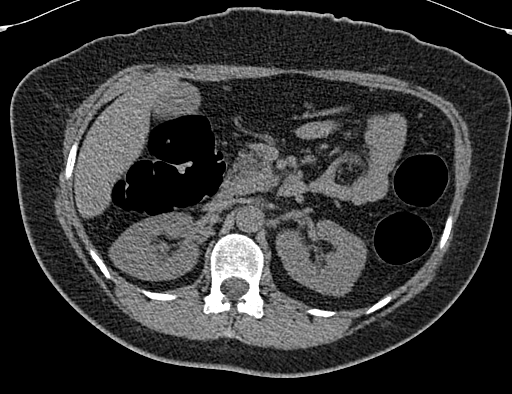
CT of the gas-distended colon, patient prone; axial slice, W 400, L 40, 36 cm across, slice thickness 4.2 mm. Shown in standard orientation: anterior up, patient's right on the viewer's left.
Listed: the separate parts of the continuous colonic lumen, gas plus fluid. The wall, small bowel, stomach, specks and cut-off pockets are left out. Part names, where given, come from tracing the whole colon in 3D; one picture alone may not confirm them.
Pixels: a box is [left, top, right, bottom], an outline [x, y, x, y, ...], a point [x, y].
The slice lies about 12 cm above the iliac crests. The open lumen of the colon shows in 3 places.
| Part | Side | Place | Width | Content |
| --- | --- | --- | --- | --- |
| transverse colon running into the hepatic flexure | on the patient's right | outline [186, 117, 207, 121, 209, 128, 202, 132, 213, 138, 212, 154, 221, 155, 214, 162, 224, 164, 216, 189, 203, 193, 195, 202, 182, 206, 171, 203, 169, 210, 155, 213, 117, 202, 114, 193, 122, 183, 122, 201, 128, 200, 131, 184, 127, 177, 138, 163, 149, 162, 152, 177, 157, 174, 155, 164, 159, 162, 182, 176, 194, 165, 192, 159, 172, 162, 159, 156, 172, 144, 168, 135, 155, 150, 150, 146, 157, 129] | 2.4 cm | no fluid |
| descending colon | on the patient's left | [375, 214, 430, 262] | 3.2 cm | gas-filled, no fluid |
| transverse colon | on the patient's left | [395, 156, 446, 203] | 3.0 cm | no fluid |